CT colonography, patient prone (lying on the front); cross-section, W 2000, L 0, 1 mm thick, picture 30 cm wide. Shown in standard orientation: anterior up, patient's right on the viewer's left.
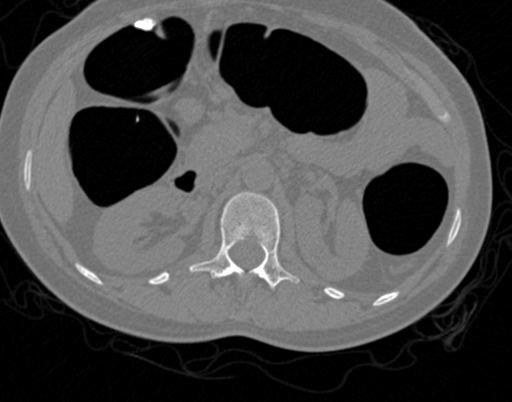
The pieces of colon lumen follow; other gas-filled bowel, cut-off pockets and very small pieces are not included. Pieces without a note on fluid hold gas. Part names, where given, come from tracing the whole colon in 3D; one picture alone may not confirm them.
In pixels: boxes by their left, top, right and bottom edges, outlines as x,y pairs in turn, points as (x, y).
The slice lies about 11 cm above the iliac crests. The open lumen of the colon shows in 5 places.
1. Ascending colon, on the patient's right: (l=70, t=107, r=175, b=205); 5.1 cm wide.
2. Transverse colon near the hepatic flexure, on the patient's right: (l=84, t=17, r=193, b=101); 4.0 cm wide; a little fluid, tagged (1590 HU), up to 8 mm deep, fluid at (l=134, t=19, r=153, b=31).
3. Transverse colon, near the midline: (l=210, t=32, r=220, b=57); 0.6 cm wide.
4. Transverse colon, on the patient's left: (l=220, t=23, r=366, b=134); 5.0 cm wide.
5. Descending colon, on the patient's left: (l=363, t=163, r=447, b=254); 4.5 cm wide.